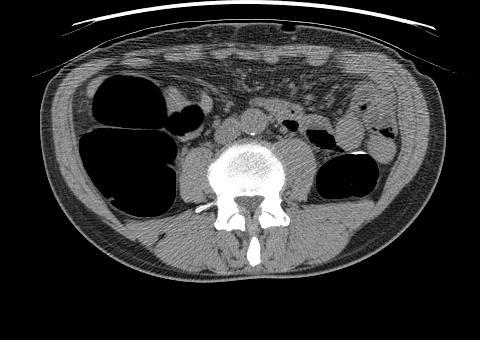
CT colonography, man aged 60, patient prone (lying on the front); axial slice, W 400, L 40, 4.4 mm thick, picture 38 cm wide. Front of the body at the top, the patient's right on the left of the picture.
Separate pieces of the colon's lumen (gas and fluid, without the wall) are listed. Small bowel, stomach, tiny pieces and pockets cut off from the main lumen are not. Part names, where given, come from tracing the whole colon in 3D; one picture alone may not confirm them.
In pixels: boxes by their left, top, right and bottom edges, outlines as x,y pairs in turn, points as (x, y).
Level: about 3 cm above the top of the iliac crests. Colon lumen: 4 pieces.
Ascending colon, on the patient's right, at (l=80, t=129, r=174, b=215): 5.1 cm wide, no fluid. Cecum near the ascending colon, on the patient's right, at (l=94, t=77, r=163, b=126): 3.7 cm wide, gas-filled, no fluid. Transverse colon, on the patient's right, at outline (187,110,196,110,199,114,198,120,191,127,189,127,184,121,184,129,181,131,177,131,172,125,173,119,176,116,183,122,184,113): 1.1 cm wide, gas only. Descending colon, on the patient's left, at (l=317, t=155, r=376, b=197): 2.4 cm wide, gas, with bright residue at its wall.